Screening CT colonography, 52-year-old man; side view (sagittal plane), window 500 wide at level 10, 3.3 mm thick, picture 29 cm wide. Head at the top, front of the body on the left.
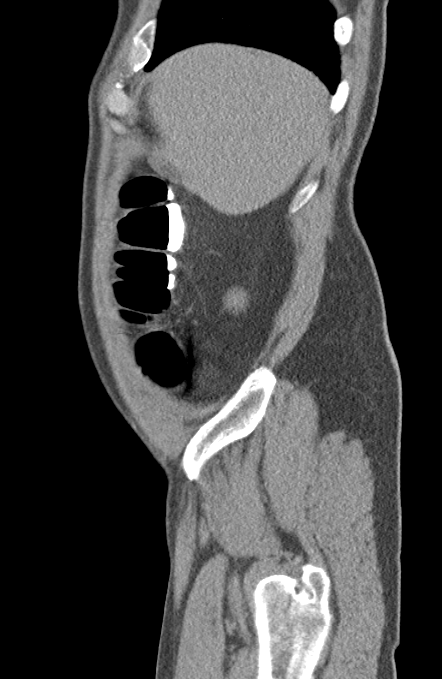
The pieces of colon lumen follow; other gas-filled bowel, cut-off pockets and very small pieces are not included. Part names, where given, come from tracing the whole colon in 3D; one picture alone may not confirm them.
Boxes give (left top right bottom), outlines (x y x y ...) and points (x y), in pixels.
Position: supine (lying on the back), as the fluid layers on the back side.
The plane lies 13 cm right of the midline. 4 separate pieces of colon lumen.
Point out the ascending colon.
Ascending colon near the cecum, (116 251 175 311), 2.7 cm wide, fluid fills about 10%, tagged bright, near 890 HU, up to 8 mm deep, fluid at (164 255 175 269) and (165 274 173 287); (119 206 182 248), 2.6 cm wide, fluid fills about 30%, tagged bright, near 1020 HU, up to 12 mm deep, fluid at (165 206 182 248); (122 178 171 206), 1.7 cm wide, fluid fills about 5%, tagged (410 HU), up to 5 mm deep, fluid at (165 186 171 198).
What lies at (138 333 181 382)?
Cecum, 2.4 cm wide, no fluid.